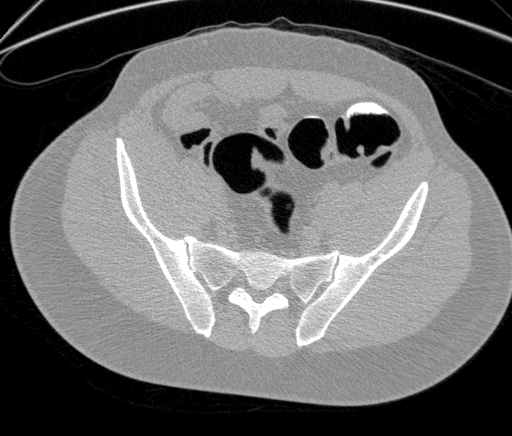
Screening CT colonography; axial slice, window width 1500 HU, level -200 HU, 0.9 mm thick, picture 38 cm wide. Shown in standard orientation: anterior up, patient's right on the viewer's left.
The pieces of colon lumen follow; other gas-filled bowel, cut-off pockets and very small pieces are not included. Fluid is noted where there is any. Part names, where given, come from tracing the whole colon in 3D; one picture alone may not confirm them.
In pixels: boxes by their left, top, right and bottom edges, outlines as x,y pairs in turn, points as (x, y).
Patient prone (lying on the front): fluid settles along the anterior wall.
Height: about 7 cm below the top of the iliac crests. The open lumen of the colon shows in 5 places.
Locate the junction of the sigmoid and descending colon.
On the patient's left, (l=373, t=152, r=389, b=165), 0.6 cm wide.
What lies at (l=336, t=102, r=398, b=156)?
Sigmoid colon, 3.0 cm wide, about 20% fluid, tagged (820 HU), up to 12 mm deep, fluid at (l=349, t=102, r=387, b=117).
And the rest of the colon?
Sigmoid colon near the rectum, near the midline, outline (238,134,259,137,274,145,282,154,279,159,267,158,256,145,250,148,250,169,259,171,263,175,263,180,260,185,247,192,234,190,216,169,213,161,218,144,225,138), 2.7 cm wide.
Upper rectum or lowest sigmoid colon, near the midline, outline (281,194,283,197,284,195,287,196,292,203,288,202,284,208,287,210,291,210,289,216,286,217,287,221,285,222,287,226,285,225,284,229,281,228,279,223,276,221,274,216,276,213,273,212,273,208,275,207,273,202,277,201,272,199,275,198,274,196,281,196), 0.9 cm wide.
Sigmoid colon, on the patient's left, (l=288, t=115, r=327, b=167), 2.4 cm wide, under 5% fluid, tagged bright, near 340 HU, up to 4 mm deep, fluid at (l=307, t=115, r=319, b=119).